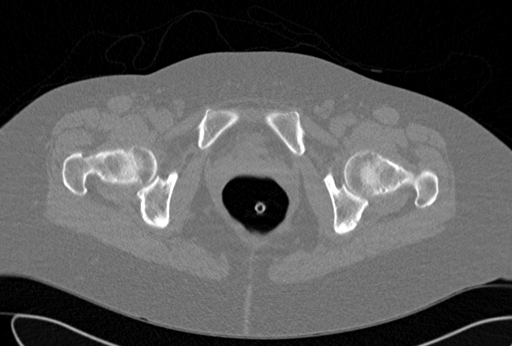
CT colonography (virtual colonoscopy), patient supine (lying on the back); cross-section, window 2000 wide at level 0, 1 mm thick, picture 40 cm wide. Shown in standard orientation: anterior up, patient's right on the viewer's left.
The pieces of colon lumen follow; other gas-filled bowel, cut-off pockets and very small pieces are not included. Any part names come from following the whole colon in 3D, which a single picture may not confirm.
Pixels: a box is [left, top, right, bottom], an outline [x, y, x, y, ...], a point [x, y].
Height: about 16 cm below the iliac crests. The open lumen of the colon shows in one place.
1. Rectum, near the midline: [222, 177, 287, 231]; 3.9 cm wide; filled with gas.